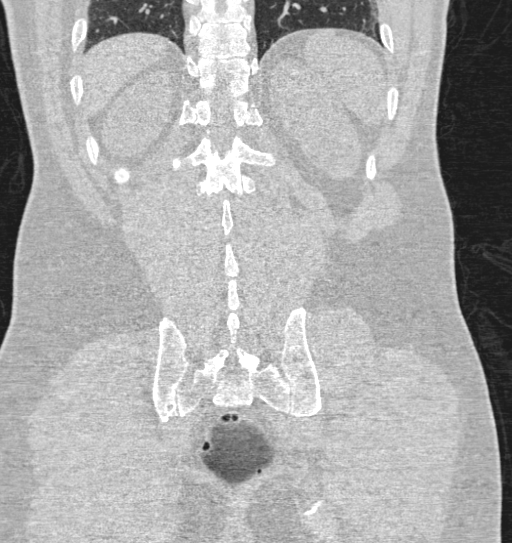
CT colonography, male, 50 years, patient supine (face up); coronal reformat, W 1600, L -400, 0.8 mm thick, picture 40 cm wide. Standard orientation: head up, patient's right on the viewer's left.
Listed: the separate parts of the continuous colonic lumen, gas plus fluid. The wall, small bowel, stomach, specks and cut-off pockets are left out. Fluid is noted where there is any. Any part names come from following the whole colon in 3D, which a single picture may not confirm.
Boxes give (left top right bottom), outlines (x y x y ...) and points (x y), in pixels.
Colon lumen: one piece.
Rectum, near the midline, at (199 420 275 483): 4.4 cm wide, both gas and fluid.